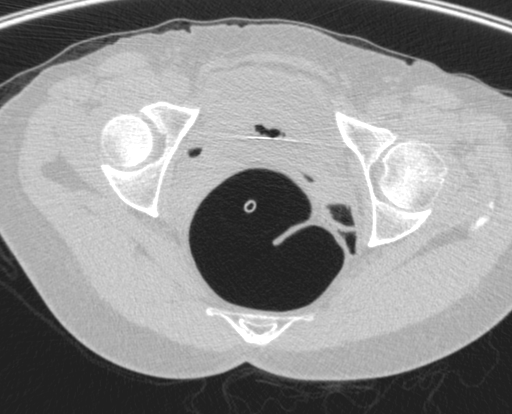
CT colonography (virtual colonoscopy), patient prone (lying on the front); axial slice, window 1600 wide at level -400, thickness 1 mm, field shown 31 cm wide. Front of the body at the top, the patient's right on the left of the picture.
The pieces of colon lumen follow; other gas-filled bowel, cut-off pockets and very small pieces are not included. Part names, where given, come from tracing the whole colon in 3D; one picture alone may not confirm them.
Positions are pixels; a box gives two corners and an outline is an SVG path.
The slice lies about 11 cm below the top of the iliac crests. Colon lumen: one piece.
Rectum, across the midline, at x1=190 y1=170 x2=342 y2=310: 4.9 cm wide, filled with gas.